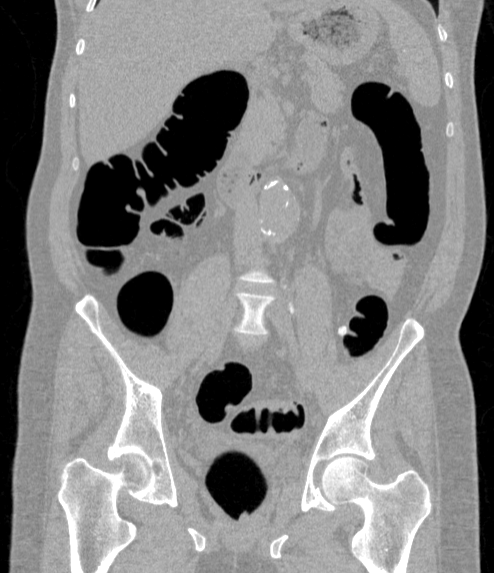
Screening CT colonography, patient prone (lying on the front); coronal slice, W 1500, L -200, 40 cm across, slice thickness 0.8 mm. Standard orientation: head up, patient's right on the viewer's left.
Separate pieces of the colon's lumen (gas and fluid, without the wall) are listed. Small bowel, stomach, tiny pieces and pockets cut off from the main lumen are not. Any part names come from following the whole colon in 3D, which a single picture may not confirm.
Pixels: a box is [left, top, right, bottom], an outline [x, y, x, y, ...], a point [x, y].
10 separate pieces of colon lumen.
| Part | Side | Place | Width | Content |
| --- | --- | --- | --- | --- |
| hepatic flexure running into the ascending colon | on the patient's right | outline [220, 71, 242, 76, 248, 93, 213, 168, 196, 173, 197, 181, 188, 186, 173, 177, 174, 187, 164, 183, 165, 194, 153, 204, 138, 186, 142, 209, 124, 206, 139, 217, 129, 243, 82, 243, 78, 212, 90, 169, 98, 163, 113, 169, 109, 160, 122, 155, 138, 180, 136, 162, 153, 178, 144, 149, 153, 143, 168, 155, 157, 136, 169, 130, 165, 123, 172, 116, 183, 119, 174, 111, 175, 101, 191, 82] | 4.8 cm | filled with gas |
| upper cecum or lowest ascending colon | on the patient's right | [87, 251, 121, 271] | 1.4 cm | gas-filled, no fluid |
| cecum | on the patient's right | [118, 272, 172, 334] | 4.2 cm | filled with gas |
| sigmoid colon | on the patient's right | outline [229, 363, 238, 363, 247, 369, 250, 375, 250, 388, 237, 403, 229, 401, 224, 405, 224, 415, 220, 420, 209, 421, 200, 413, 196, 400, 201, 384, 209, 373, 223, 371] | 2.7 cm | gas-filled, no fluid |
| rectum | - | [206, 453, 265, 518] | 4.2 cm | filled with gas |
| sigmoid colon | near the midline | [232, 409, 256, 432] | 1.4 cm | gas-filled, no fluid |
| sigmoid colon | near the midline | [259, 409, 267, 431] | 0.6 cm | gas only |
| sigmoid colon | near the midline | outline [298, 405, 301, 406, 303, 412, 302, 424, 300, 426, 295, 425, 289, 430, 277, 431, 272, 424, 273, 413, 276, 412, 284, 415, 291, 411, 297, 417, 299, 415] | 1.3 cm | no fluid |
| sigmoid-descending junction | on the patient's left | outline [366, 296, 376, 296, 384, 302, 386, 307, 385, 327, 382, 334, 369, 349, 353, 355, 344, 343, 344, 338, 346, 335, 358, 336, 350, 327, 350, 321, 354, 317, 365, 317, 356, 307, 357, 303] | 2.0 cm | gas-filled, no fluid |
| splenic flexure running into the transverse colon | on the patient's left | outline [366, 83, 388, 87, 387, 99, 395, 93, 404, 98, 419, 128, 419, 151, 428, 175, 428, 213, 421, 237, 411, 244, 386, 244, 374, 233, 378, 224, 394, 227, 395, 223, 387, 212, 382, 148, 373, 130, 352, 111, 353, 94] | 3.5 cm | no fluid |